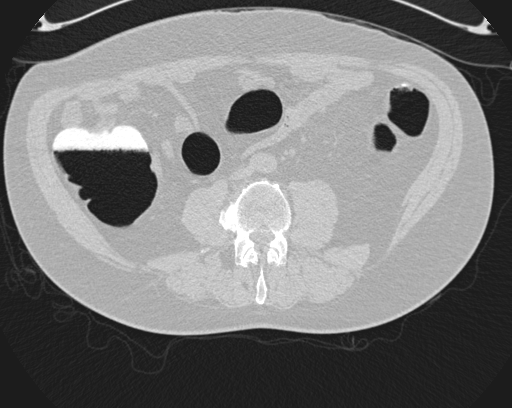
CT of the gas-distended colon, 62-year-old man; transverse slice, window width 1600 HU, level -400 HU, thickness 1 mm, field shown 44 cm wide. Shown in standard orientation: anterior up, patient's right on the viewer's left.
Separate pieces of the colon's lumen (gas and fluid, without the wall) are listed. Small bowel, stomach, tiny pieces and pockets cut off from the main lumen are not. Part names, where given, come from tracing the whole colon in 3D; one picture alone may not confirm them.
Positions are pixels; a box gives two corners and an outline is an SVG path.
The fluid lies against the anterior wall of the bowel, so the patient is prone.
Level: about 2 cm above the top of the iliac crests. 5 separate pieces of colon lumen.
Colonic loop, on the patient's right, at x1=53 y1=126 x2=156 y2=225: 6.2 cm wide, fluid fills about 30%, tagged bright, near 420 HU, up to 24 mm deep, fluid at x1=53 y1=126 x2=147 y2=153. Colonic loop, on the patient's right, at x1=182 y1=133 x2=219 y2=174: 3.0 cm wide, gas only. Colonic loop, near the midline, at x1=227 y1=90 x2=281 y2=132: 3.3 cm wide, no fluid. Colonic loop, on the patient's left, at x1=375 y1=124 x2=395 y2=150: 1.6 cm wide, gas-filled, no fluid. Colonic loop, on the patient's left, at x1=388 y1=89 x2=428 y2=135: 3.1 cm wide, gas-filled, no fluid.
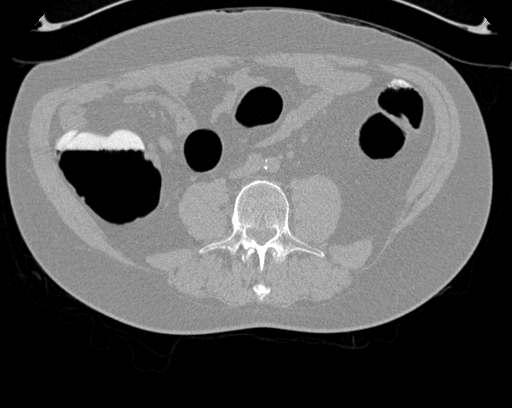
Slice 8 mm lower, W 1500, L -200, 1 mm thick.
5 separate pieces of colon lumen.
Colonic loop, on the patient's right, at x1=59 y1=130 x2=160 y2=223: 6.2 cm wide, 20% of it is fluid, tagged (410 HU), up to 21 mm deep, fluid at x1=60 y1=130 x2=143 y2=153. Colonic loop, on the patient's right, at x1=184 y1=130 x2=221 y2=171: 3.1 cm wide, gas-filled, no fluid. Colonic loop, near the midline, at x1=236 y1=87 x2=281 y2=126: 3.1 cm wide, filled with gas. Colonic loop, on the patient's left, at x1=360 y1=113 x2=404 y2=158: 3.4 cm wide, filled with gas. Colonic loop, on the patient's left, at outline M395 80L410 84L411 88L421 99L422 111L417 127L412 125L404 113L400 112L399 116L390 113L378 101L381 93L388 89L389 84Z: 2.6 cm wide, 15% of it is fluid, tagged (240 HU), up to 9 mm deep, fluid at x1=389 y1=80 x2=411 y2=90.
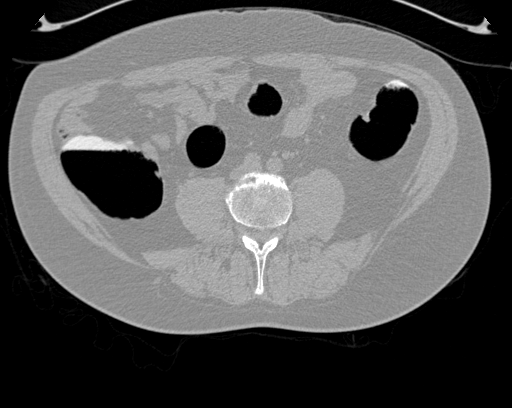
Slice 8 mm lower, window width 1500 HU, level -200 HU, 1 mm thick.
4 separate pieces of colon lumen.
Colonic loop, on the patient's right, at x1=61 y1=136 x2=161 y2=218: 5.7 cm wide, 15% of it is fluid, tagged bright, near 400 HU, up to 15 mm deep, fluid at x1=62 y1=136 x2=133 y2=152. Colonic loop, on the patient's right, at x1=187 y1=126 x2=224 y2=167: 3.2 cm wide, no fluid. Colonic loop, near the midline, at x1=248 y1=84 x2=281 y2=115: 2.3 cm wide, filled with gas. Colonic loop, on the patient's left, at outline M394 80L406 84L414 95L417 102L415 118L409 124L403 143L393 154L371 159L353 145L351 127L359 116L366 123L371 120L370 113L377 105V95Z: 3.5 cm wide, fluid fills about 5%, contrast-tagged, about 300 HU, up to 9 mm deep, fluid at x1=386 y1=80 x2=408 y2=90.